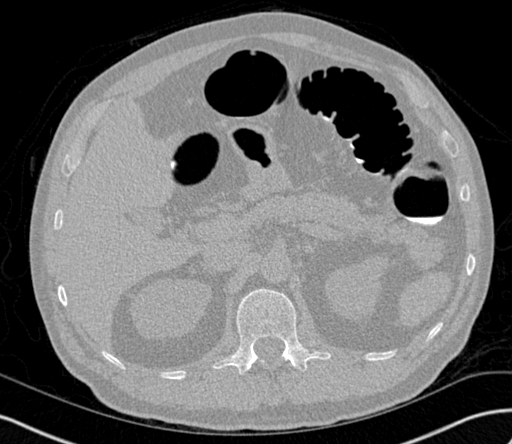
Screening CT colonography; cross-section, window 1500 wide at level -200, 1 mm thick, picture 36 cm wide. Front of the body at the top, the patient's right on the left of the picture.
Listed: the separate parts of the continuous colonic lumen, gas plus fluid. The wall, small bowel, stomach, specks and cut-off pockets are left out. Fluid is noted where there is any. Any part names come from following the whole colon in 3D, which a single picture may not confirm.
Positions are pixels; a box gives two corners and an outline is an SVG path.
Position: supine, as the fluid layers on the posterior side.
Height: about 12 cm above the top of the iliac crests. Colon lumen: 4 pieces.
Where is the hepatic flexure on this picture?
On the patient's right, x1=174 y1=133 x2=218 y2=184, 2.6 cm wide.
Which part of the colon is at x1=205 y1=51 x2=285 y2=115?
Transverse colon, 4.2 cm wide.
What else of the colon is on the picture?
Splenic flexure running into the transverse colon, on the patient's left, outline M331 67L339 68L341 73L345 69L363 72L393 97L395 105L391 109L398 110L402 117L397 125L407 126L405 138L411 139V145L400 154H410V158L392 174L384 173L383 167L377 171L364 167L365 160L354 153L353 141L360 134L343 137L333 122L336 110L329 116L320 109L312 113L300 102L303 79L307 77L310 83L317 71H322L324 79Z, 3.7 cm wide, gas, with bright residue at its wall.
Descending colon near the splenic flexure, on the patient's left, x1=394 y1=177 x2=447 y2=223, 3.0 cm wide, 10% of it is fluid, tagged bright, near 860 HU, up to 6 mm deep, fluid at x1=405 y1=215 x2=442 y2=223.
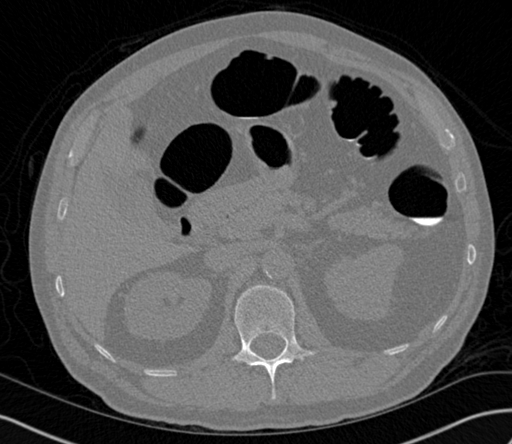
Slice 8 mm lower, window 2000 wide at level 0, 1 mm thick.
5 separate pieces of colon lumen.
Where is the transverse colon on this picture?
Across the midline, x1=211 y1=51 x2=317 y2=115, 4.2 cm wide; splenic flexure running into the transverse colon, on the patient's left, x1=331 y1=76 x2=398 y2=155, 3.1 cm wide.
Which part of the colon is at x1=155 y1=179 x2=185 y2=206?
Hepatic flexure, 1.4 cm wide.
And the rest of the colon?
Hepatic flexure, on the patient's right, x1=161 y1=124 x2=231 y2=192, 4.2 cm wide.
Descending colon near the splenic flexure, on the patient's left, x1=389 y1=167 x2=446 y2=224, 3.1 cm wide, about 10% fluid, contrast-tagged, about 1060 HU, up to 6 mm deep, fluid at x1=411 y1=216 x2=441 y2=224.
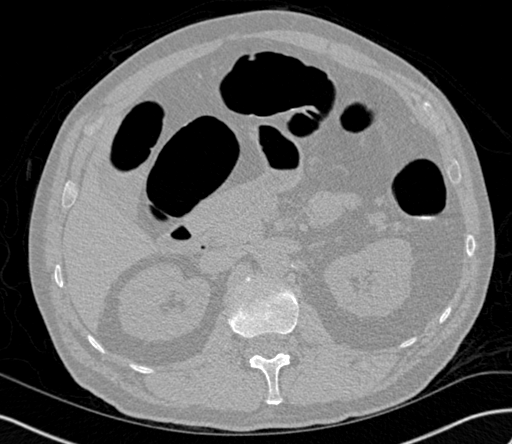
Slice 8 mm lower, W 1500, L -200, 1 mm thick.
Colon lumen: 5 pieces.
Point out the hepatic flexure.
On the patient's right, outline M203 116L215 118L233 133L238 145L237 158L223 181L190 210L174 216L159 209L165 216L161 219L153 213L151 206L158 208L147 193L149 174L171 138Z, 4.8 cm wide.
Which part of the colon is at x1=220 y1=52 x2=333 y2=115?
Transverse colon, 4.1 cm wide.
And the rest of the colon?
Transverse colon, on the patient's left, x1=289 y1=111 x2=320 y2=135, 1.5 cm wide.
Transverse colon near the splenic flexure, on the patient's left, x1=341 y1=104 x2=370 y2=131, 1.8 cm wide.
Descending colon near the splenic flexure, on the patient's left, x1=392 y1=160 x2=445 y2=214, 3.5 cm wide, gas-filled; some tagged residue lies along the wall.